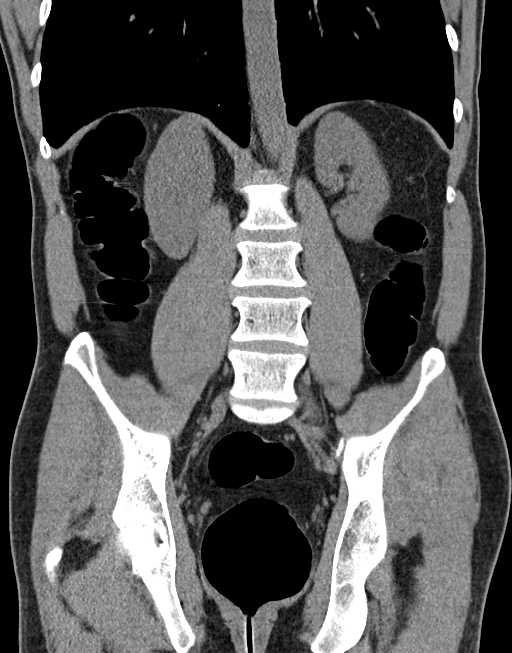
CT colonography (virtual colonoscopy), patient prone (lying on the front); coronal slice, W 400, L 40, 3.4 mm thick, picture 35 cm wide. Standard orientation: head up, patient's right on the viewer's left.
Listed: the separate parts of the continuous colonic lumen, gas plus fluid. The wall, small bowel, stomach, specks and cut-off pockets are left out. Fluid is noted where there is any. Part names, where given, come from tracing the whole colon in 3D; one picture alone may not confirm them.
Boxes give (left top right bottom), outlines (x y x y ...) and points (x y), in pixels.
The open lumen of the colon shows in 8 places.
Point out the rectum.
Across the midline, (202 502 309 612), 6.5 cm wide.
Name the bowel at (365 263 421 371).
Descending colon near the sigmoid colon, 3.2 cm wide.
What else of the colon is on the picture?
Ascending colon near the cecum, on the patient's right, outline (75 165 101 178 112 190 125 191 132 198 127 211 144 215 146 234 138 242 146 256 147 270 141 278 106 272 98 259 106 242 84 240 81 222 93 220 96 215 80 215 76 210 79 199 75 195 81 195 83 190 76 186 73 189), 2.7 cm wide.
Right colic (hepatic) flexure, on the patient's right, outline (112 116 120 116 140 143 123 175 110 175 88 168 75 160 76 152 85 142 86 136 92 131 100 133 100 125), 3.0 cm wide.
Upper cecum or lowest ascending colon, on the patient's right, (99 281 147 302), 1.5 cm wide.
Cecum, on the patient's right, (111 308 132 317), 0.7 cm wide.
Sigmoid colon near the rectum, near the midline, (211 433 292 485), 3.2 cm wide.
Descending colon, on the patient's left, (379 219 423 249), 1.8 cm wide.